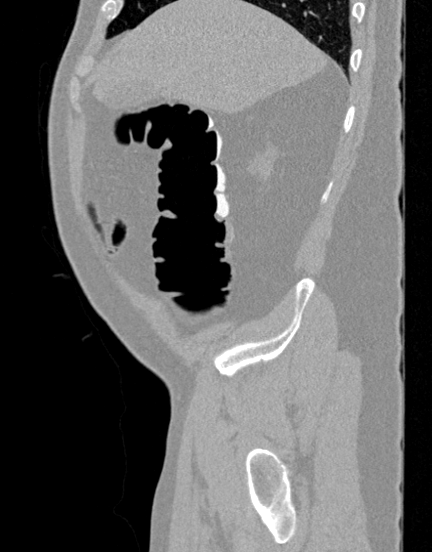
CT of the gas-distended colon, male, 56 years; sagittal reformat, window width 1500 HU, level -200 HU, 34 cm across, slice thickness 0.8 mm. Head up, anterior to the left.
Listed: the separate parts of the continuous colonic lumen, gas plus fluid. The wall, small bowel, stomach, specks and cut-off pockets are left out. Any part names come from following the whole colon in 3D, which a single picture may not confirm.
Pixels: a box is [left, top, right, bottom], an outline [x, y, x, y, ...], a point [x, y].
Patient supine (lying on the back): fluid settles along the posterior wall.
The plane lies 10 cm right of the midline. The open lumen of the colon shows in one place.
Stretch from the right colic (hepatic) flexure to the cecum-ascending junction at outline [162, 104, 186, 105, 189, 115, 201, 111, 207, 117, 204, 131, 217, 131, 221, 139, 219, 156, 209, 164, 224, 175, 228, 212, 215, 220, 230, 224, 233, 237, 213, 245, 223, 248, 218, 260, 229, 265, 230, 276, 219, 289, 227, 291, 224, 300, 199, 310, 175, 301, 183, 293, 160, 289, 156, 276, 156, 263, 165, 258, 154, 256, 154, 229, 161, 216, 178, 217, 158, 206, 165, 197, 159, 192, 159, 164, 173, 143, 167, 136, 152, 147, 149, 119, 142, 140, 135, 140, 130, 128, 128, 142, 116, 133, 122, 117]: 4.6 cm wide, about 5% fluid, tagged (510 HU), up to 13 mm deep, fluid at [215, 131, 221, 159], [213, 164, 228, 217] and [224, 224, 233, 239].